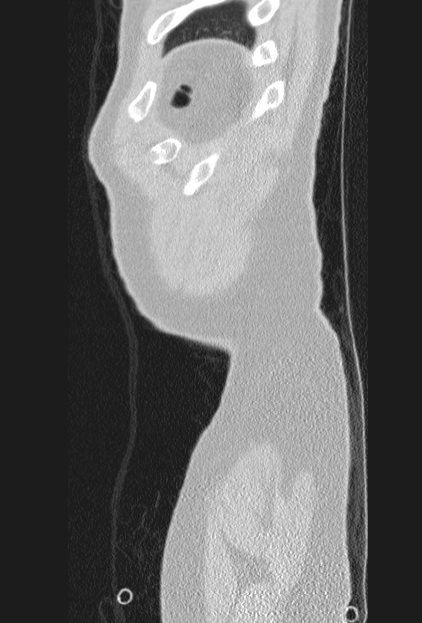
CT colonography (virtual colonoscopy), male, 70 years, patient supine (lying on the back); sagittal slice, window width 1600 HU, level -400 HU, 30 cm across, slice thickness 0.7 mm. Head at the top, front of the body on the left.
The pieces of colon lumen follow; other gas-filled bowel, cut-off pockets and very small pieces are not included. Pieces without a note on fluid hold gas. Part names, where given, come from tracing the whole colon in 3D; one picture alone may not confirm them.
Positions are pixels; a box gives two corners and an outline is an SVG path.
The plane lies 15 cm left of the midline. One piece of colon lumen.
| Part | Place | Width |
| --- | --- | --- |
| transverse colon near the left colic (splenic) flexure | x1=174 y1=93 x2=188 y2=105 | 0.8 cm |